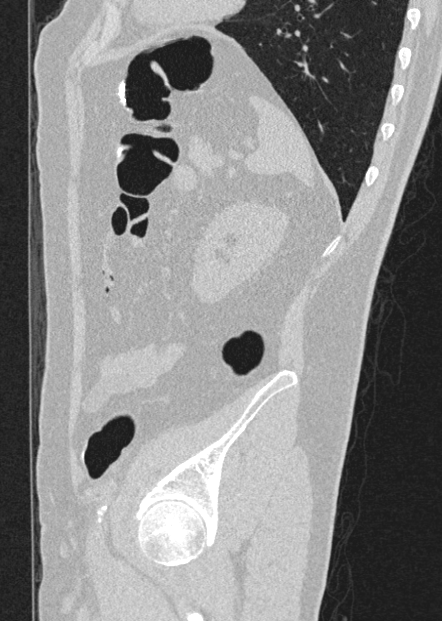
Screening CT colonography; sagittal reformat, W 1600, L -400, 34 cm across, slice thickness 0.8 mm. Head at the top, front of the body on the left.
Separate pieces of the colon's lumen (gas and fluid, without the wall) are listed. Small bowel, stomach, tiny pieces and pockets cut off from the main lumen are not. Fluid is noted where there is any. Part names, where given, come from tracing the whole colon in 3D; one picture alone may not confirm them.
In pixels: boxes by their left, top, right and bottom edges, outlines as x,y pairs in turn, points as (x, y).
The fluid lies against the front wall of the bowel, so the patient is prone (face down).
The plane lies 9 cm left of the midline. Colon lumen: 4 pieces.
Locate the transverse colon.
(l=117, t=134, r=177, b=194), 3.2 cm wide; left colic (splenic) flexure running into the transverse colon, outline (194,36,203,38,210,46,212,63,208,77,192,89,178,89,170,84,157,61,151,59,150,69,169,90,160,98,167,101,169,112,163,119,136,118,131,107,122,105,119,94,131,61,140,53,150,53), 3.6 cm wide, under 5% fluid, tagged bright, near 1160 HU, up to 6 mm deep, fluid at (l=119, t=81, r=126, b=106).
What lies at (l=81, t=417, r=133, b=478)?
Sigmoid colon, 2.6 cm wide, under 5% fluid, up to 5 mm deep, fluid at (l=81, t=445, r=87, b=458).
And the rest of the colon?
Descending colon near the sigmoid colon, (l=222, t=331, r=262, b=373), 2.6 cm wide.